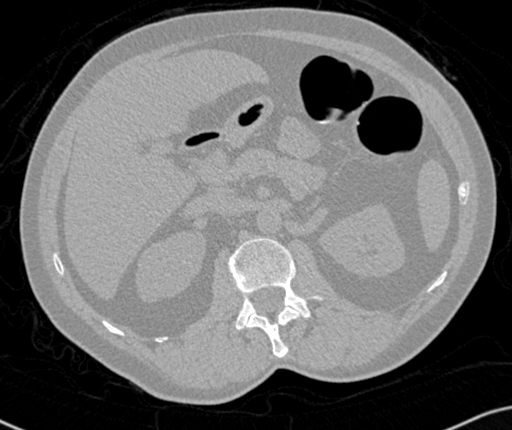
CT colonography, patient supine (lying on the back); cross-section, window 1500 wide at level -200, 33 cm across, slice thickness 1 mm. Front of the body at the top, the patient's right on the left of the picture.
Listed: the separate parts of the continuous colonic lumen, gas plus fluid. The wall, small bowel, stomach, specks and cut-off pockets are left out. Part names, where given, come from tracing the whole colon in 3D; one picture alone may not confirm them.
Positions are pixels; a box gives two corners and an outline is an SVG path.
Height: about 8 cm above the iliac crests. 2 separate pieces of colon lumen.
1. Loop of colon, on the patient's left: x1=300 y1=56 x2=372 y2=119; 3.2 cm wide; filled with gas.
2. Loop of colon, on the patient's left: x1=358 y1=97 x2=421 y2=153; 3.6 cm wide; filled with gas.
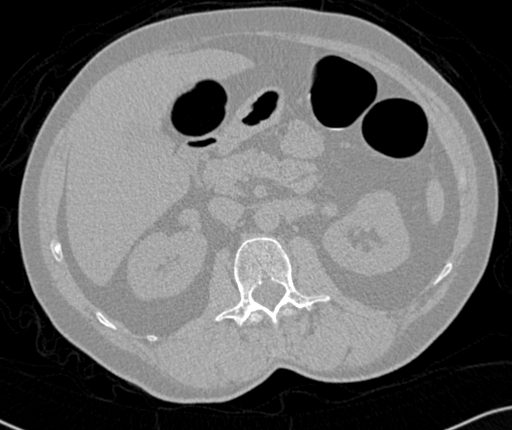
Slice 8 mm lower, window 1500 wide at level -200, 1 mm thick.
The open lumen of the colon shows in 3 places.
1. Loop of colon, on the patient's right: x1=172 y1=81 x2=226 y2=135; 2.9 cm wide; gas-filled, no fluid.
2. Loop of colon, on the patient's left: x1=311 y1=56 x2=376 y2=126; 3.7 cm wide; gas only.
3. Loop of colon, on the patient's left: x1=362 y1=99 x2=427 y2=157; 3.7 cm wide; filled with gas.
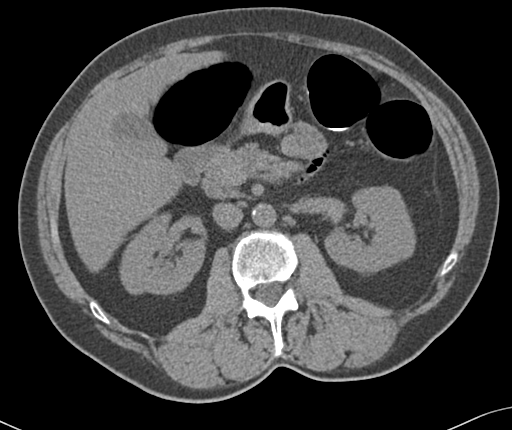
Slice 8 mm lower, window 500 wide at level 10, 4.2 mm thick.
The open lumen of the colon shows in 3 places.
1. Loop of colon, on the patient's right: x1=156 y1=65 x2=247 y2=144; 4.0 cm wide; gas-filled, no fluid.
2. Loop of colon, on the patient's left: x1=308 y1=56 x2=369 y2=126; 3.6 cm wide; gas-filled; some tagged residue lies along the wall.
3. Loop of colon, on the patient's left: x1=369 y1=102 x2=430 y2=156; 3.5 cm wide; filled with gas.